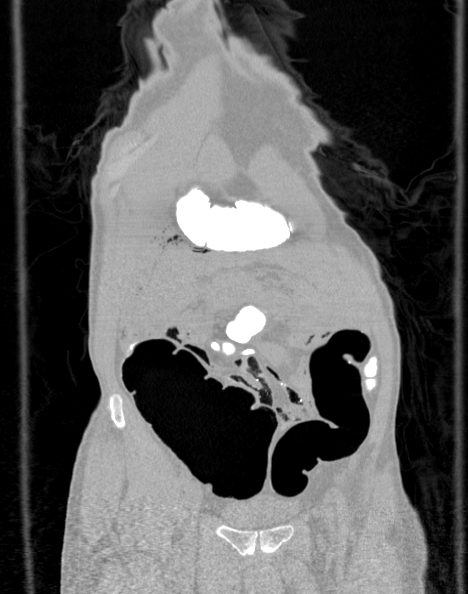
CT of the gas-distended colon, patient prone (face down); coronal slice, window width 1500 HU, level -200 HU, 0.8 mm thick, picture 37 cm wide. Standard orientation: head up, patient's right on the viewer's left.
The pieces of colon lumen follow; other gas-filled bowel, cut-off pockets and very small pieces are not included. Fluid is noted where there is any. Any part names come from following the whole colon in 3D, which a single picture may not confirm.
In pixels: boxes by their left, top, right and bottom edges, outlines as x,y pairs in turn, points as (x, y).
Colon lumen: 6 pieces.
| Part | Side | Place | Width | Content |
| --- | --- | --- | --- | --- |
| cecum near the ascending colon | on the patient's right | outline (150,340,170,342,173,355,180,350,189,352,206,371,204,380,215,380,222,390,240,388,253,397,251,411,267,408,274,414,276,426,267,447,265,475,258,492,240,499,214,493,212,483,193,474,142,415,134,397,137,391,129,390,124,382,123,365,139,344) | 6.6 cm | gas, with bright residue at its wall |
| transverse colon near the hepatic flexure | across the midline | (l=177, t=188, r=293, b=251) | 3.8 cm | fluid-filled, almost no gas, tagged bright, near 1160 HU |
| sigmoid colon | near the midline | (l=211, t=343, r=238, b=353) | 0.8 cm | filled with fluid, tagged bright, near 1260 HU |
| sigmoid colon | near the midline | (l=226, t=306, r=265, b=342) | 2.1 cm | fluid-filled, almost no gas, tagged bright, near 1740 HU |
| sigmoid colon | on the patient's left | outline (345,330,358,331,369,343,361,361,349,352,341,355,359,375,360,393,368,413,366,434,348,455,331,460,317,456,310,469,301,470,307,478,304,488,294,495,283,495,272,483,272,457,278,441,292,427,304,422,320,421,331,429,339,427,317,408,310,360,315,350) | 3.7 cm | gas |
| sigmoid colon | on the patient's left | (l=365, t=357, r=376, b=376) | 0.9 cm | filled with fluid, tagged bright, near 1170 HU |